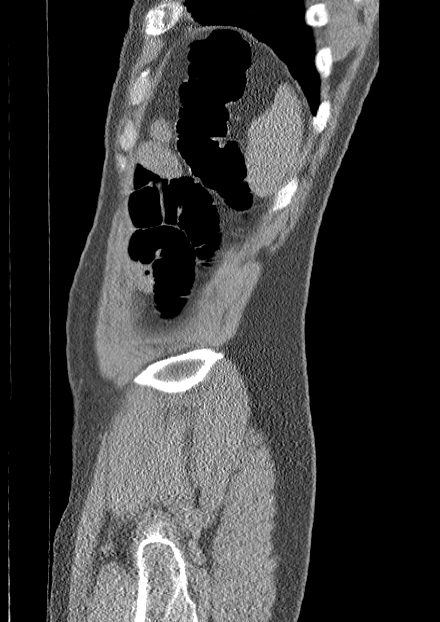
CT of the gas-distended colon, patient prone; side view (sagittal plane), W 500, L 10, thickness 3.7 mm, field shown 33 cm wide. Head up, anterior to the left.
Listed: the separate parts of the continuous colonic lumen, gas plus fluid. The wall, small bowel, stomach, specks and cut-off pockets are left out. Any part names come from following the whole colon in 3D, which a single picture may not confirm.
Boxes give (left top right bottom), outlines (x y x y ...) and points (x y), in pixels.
The plane lies 14 cm left of the midline. 2 separate pieces of colon lumen.
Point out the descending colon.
Descending colon running into the left colic (splenic) flexure, outline (216 31 237 33 238 37 230 39 246 43 249 52 249 62 240 72 244 79 241 94 222 103 227 113 224 135 201 138 216 142 220 150 233 142 241 155 244 176 235 184 246 184 248 191 231 195 222 195 219 188 210 187 195 175 178 147 178 125 185 119 180 111 185 103 191 102 181 100 180 87 200 78 189 72 191 64 197 63 189 55 195 44 206 41), 3.5 cm wide, gas only; (227 195 250 208), 0.9 cm wide, filled with gas.